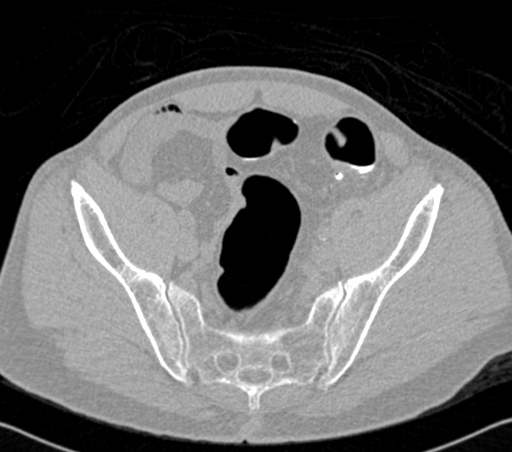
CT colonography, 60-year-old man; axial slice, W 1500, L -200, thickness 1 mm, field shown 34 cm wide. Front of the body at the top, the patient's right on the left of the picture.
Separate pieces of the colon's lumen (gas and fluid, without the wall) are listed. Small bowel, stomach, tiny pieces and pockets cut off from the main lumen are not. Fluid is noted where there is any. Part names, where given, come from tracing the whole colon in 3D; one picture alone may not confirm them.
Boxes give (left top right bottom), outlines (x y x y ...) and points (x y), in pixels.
The fluid lies against the posterior wall of the bowel, so the patient is supine.
Height: about 8 cm below the iliac crests. The open lumen of the colon shows in 3 places.
Sigmoid colon near the rectum, near the midline, at (218 176 299 308): 4.4 cm wide. Sigmoid colon, near the midline, at (227 109 297 156): 2.7 cm wide. Sigmoid colon, on the patient's left, at (326 118 374 172): 2.0 cm wide, fluid fills about 15%, contrast-tagged, about 620 HU, fluid at (336 160 374 172).
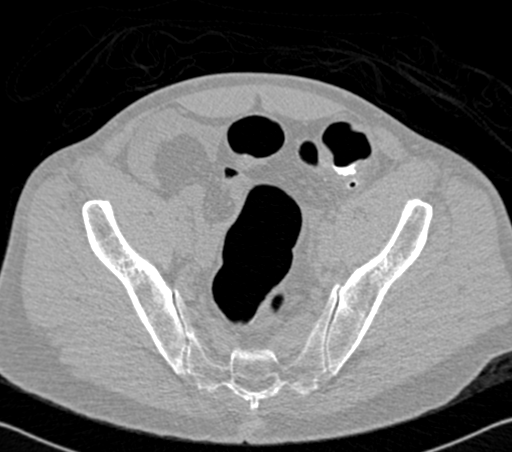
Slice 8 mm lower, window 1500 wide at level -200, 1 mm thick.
Colon lumen: 4 pieces.
Sigmoid colon near the rectum, near the midline, at outline (262 185 275 187 294 201 300 213 300 226 285 274 264 295 251 317 246 321 232 320 216 302 213 282 224 263 228 231 250 191): 4.5 cm wide. Sigmoid colon, near the midline, at (228 116 283 156): 2.6 cm wide. Sigmoid colon, on the patient's left, at (300 142 316 163): 1.0 cm wide. Sigmoid colon, on the patient's left, at (323 122 370 174): 2.3 cm wide, about 20% fluid, tagged (740 HU), fluid at (333 157 368 174).
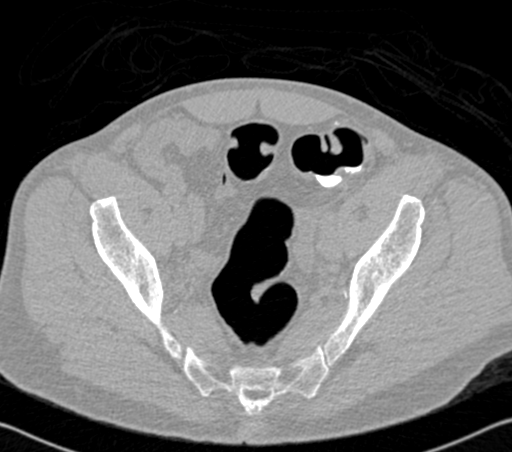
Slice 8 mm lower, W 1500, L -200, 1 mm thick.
Colon lumen: 3 pieces.
Rectum near the sigmoid colon, near the midline, at outline (263 199 273 199 288 207 292 225 283 241 284 265 278 273 254 282 249 295 258 304 268 289 283 283 293 289 296 304 284 325 258 344 242 340 227 323 218 309 212 286 229 261 238 232 256 203): 3.5 cm wide. Sigmoid colon, near the midline, at outline (249 124 267 125 275 130 277 138 274 143 265 140 259 143 259 153 263 157 271 155 271 160 254 177 245 179 232 170 228 153 231 149 239 147 238 139 232 135 233 131): 2.1 cm wide. Sigmoid colon, on the patient's left, at outline (343 128 353 131 359 137 361 167 357 171 350 172 340 165 337 166 333 170 336 184 324 186 316 178 313 170 302 170 295 164 293 145 304 136 315 135 319 139 322 153 328 151 331 155 338 155 343 151 343 145 334 132): 1.9 cm wide, 15% of it is fluid, tagged bright, near 1140 HU, up to 10 mm deep, fluid at (341 162 361 172) and (314 172 336 186).